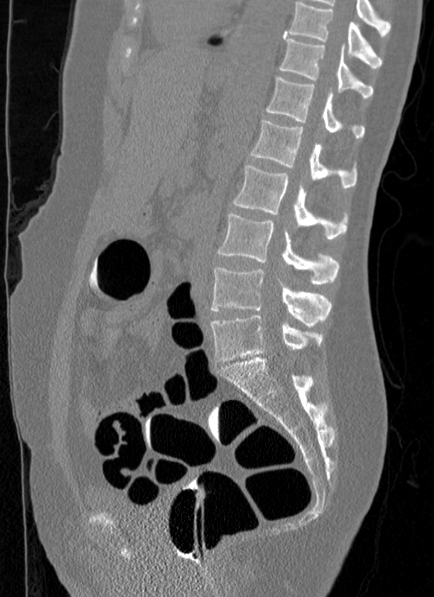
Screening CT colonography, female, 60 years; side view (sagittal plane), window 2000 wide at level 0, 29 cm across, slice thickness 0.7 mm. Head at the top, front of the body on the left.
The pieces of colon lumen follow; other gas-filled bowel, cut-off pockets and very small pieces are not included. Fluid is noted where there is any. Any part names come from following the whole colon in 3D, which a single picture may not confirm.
Positions are pixels; a box gives two corners and an outline is an SVG path.
Patient prone (face down): fluid settles along the front wall.
The plane lies in the midline. Colon lumen: 7 pieces.
1. Transverse colon: x1=89 y1=240 x2=149 y2=299; 3.6 cm wide; fluid fills about 10%, tagged bright, near 590 HU, up to 9 mm deep, fluid at x1=89 y1=260 x2=101 y2=296.
2. Sigmoid colon: x1=146 y1=414 x2=214 y2=465; 2.5 cm wide; about 5% fluid, tagged (920 HU), up to 4 mm deep, fluid at x1=146 y1=418 x2=151 y2=445.
3. Rectum: x1=169 y1=490 x2=195 y2=552; 1.6 cm wide; gas-filled; some tagged residue lies along the wall.
4. Rectum: outline M208 471L230 478L240 489L257 520V525L253 528L220 534L216 544L209 549L204 533V503L207 494L212 491L208 489L206 492L201 481L196 487L185 488L189 486L190 478L202 476L203 472Z; 3.0 cm wide; fluid fills about 5%, tagged (1020 HU), up to 9 mm deep, fluid at x1=186 y1=477 x2=198 y2=488.
5. Sigmoid colon: outline M230 400L241 402L247 408V411H250L253 415L255 422L245 426L229 443L224 444L217 441L213 435L209 426V417L217 402L222 404Z; 2.3 cm wide; 25% of it is fluid, contrast-tagged, about 1130 HU, up to 9 mm deep, fluid at x1=209 y1=404 x2=221 y2=441.
6. Rectosigmoid region: x1=235 y1=426 x2=294 y2=468; 2.5 cm wide.
7. Rectosigmoid region: x1=246 y1=469 x2=310 y2=519; 3.2 cm wide.